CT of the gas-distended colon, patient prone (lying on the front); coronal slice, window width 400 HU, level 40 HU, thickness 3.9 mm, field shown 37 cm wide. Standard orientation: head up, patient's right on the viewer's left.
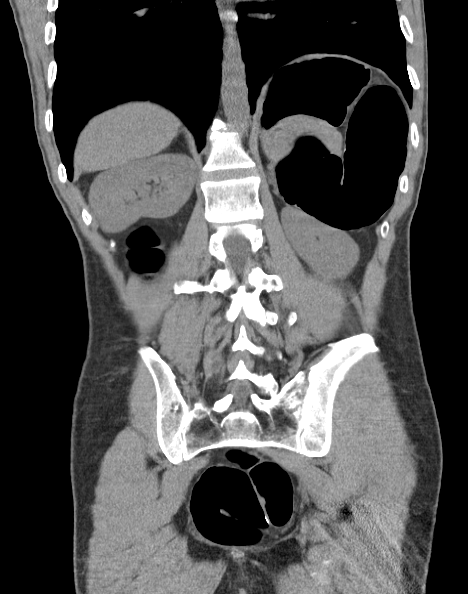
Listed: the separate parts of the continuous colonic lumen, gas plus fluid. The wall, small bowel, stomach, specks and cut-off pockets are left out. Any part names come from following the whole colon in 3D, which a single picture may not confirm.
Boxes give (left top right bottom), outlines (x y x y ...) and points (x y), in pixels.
Colon lumen: 5 pieces.
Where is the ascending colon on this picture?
On the patient's right, (130 234 155 246), 0.9 cm wide, gas only; on the patient's right, (130 250 160 267), 1.4 cm wide, filled with gas.
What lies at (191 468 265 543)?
Rectum near the sigmoid colon, 3.0 cm wide, gas-filled, no fluid.
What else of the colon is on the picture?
Sigmoid colon near the rectum, on the patient's left, outline (262 464 276 466 286 475 289 482 291 489 290 513 282 523 272 521 267 508 266 496 258 489 251 472), 2.3 cm wide, no fluid.
Splenic flexure running into the transverse colon, on the patient's left, outline (376 87 393 91 406 122 403 164 390 204 368 223 341 227 308 212 297 201 287 201 280 188 278 169 305 141 316 143 326 153 318 157 320 160 329 156 339 160 338 184 345 184 350 121 361 100), 4.5 cm wide, gas-filled, no fluid.